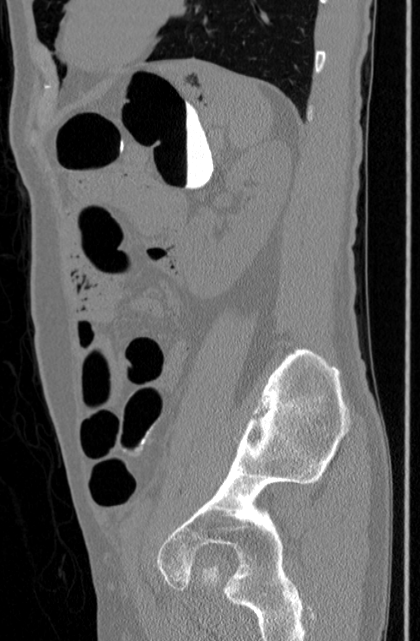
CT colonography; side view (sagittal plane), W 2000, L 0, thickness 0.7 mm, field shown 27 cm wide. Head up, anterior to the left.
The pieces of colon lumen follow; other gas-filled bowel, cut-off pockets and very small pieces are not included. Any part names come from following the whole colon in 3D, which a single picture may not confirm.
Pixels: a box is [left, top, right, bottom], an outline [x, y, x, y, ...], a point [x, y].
Patient supine (lying on the back): fluid settles along the posterior wall.
The plane lies 6 cm left of the midline. Colon lumen: 4 pieces.
Transverse colon at [57, 113, 123, 168]: 3.5 cm wide, almost all gas. Descending colon at [80, 207, 127, 271]: 2.5 cm wide, gas only. Sigmoid colon at [89, 460, 135, 505]: 2.7 cm wide, gas-filled, no fluid. Descending colon running into the left colic (splenic) flexure at outline [137, 72, 163, 78, 196, 110, 213, 164, 210, 178, 200, 187, 168, 183, 154, 157, 154, 148, 161, 141, 142, 144, 124, 124, 123, 108, 130, 102, 128, 87]: 3.6 cm wide, 30% of it is fluid, contrast-tagged, about 1180 HU, up to 20 mm deep, fluid at [184, 103, 213, 187].